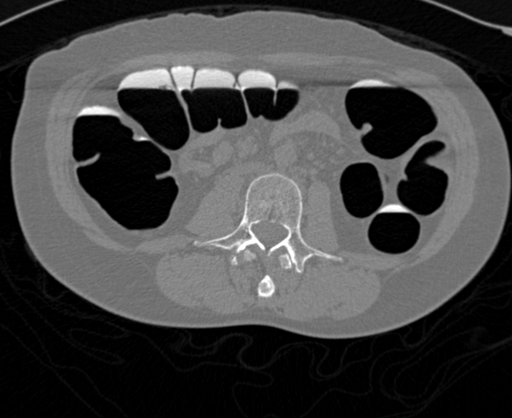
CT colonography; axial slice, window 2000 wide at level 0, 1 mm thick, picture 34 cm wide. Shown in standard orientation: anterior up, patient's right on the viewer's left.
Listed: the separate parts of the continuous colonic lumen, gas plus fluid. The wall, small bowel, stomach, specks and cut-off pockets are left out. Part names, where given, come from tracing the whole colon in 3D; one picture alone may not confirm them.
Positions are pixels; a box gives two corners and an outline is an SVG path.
Patient prone (face down): fluid settles along the anterior wall.
The slice lies about 4 cm above the top of the iliac crests. The open lumen of the colon shows in 6 places.
| Part | Side | Place | Width | Content |
| --- | --- | --- | --- | --- |
| colonic loop | on the patient's right | outline M92 106L117 112L120 124L131 131L135 142H150L168 157L169 168L154 177L172 178L177 191L160 224L126 227L81 184L77 169L93 164L101 155L97 151L77 160L73 154L78 113Z | 4.2 cm | 5% of it is fluid, contrast-tagged, about 870 HU, up to 8 mm deep, fluid at x1=78 y1=106 x2=118 y2=117 |
| colonic loop | on the patient's right | outline M176 66L216 68L235 77L246 70L264 71L277 82L293 85L296 102L279 118H267L260 113L254 116L241 91L246 116L243 124L226 127L218 117L213 128L199 131L193 127L182 92L175 91L188 135L178 148H168L122 108L118 93L121 82L131 73Z | 3.5 cm | fluid fills about 35%, contrast-tagged, about 680 HU, up to 19 mm deep, fluid at x1=120 y1=66 x2=294 y2=94 |
| colonic loop | on the patient's left | x1=340 y1=163 x2=382 y2=217 | 2.5 cm | filled with gas |
| colonic loop | on the patient's left | x1=346 y1=79 x2=436 y2=158 | 3.7 cm | about 5% fluid, contrast-tagged, about 600 HU, up to 7 mm deep, fluid at x1=351 y1=79 x2=392 y2=88 |
| colonic loop | on the patient's left | x1=369 y1=204 x2=419 y2=252 | 3.0 cm | about 10% fluid, contrast-tagged, about 910 HU, up to 7 mm deep, fluid at x1=379 y1=204 x2=408 y2=213 |
| colonic loop | on the patient's left | outline M430 142H440L443 146L422 161L446 175V186L441 203L431 212L422 214L400 200L398 185L401 181L408 180L405 170L416 152Z | 2.6 cm | gas-filled, no fluid |
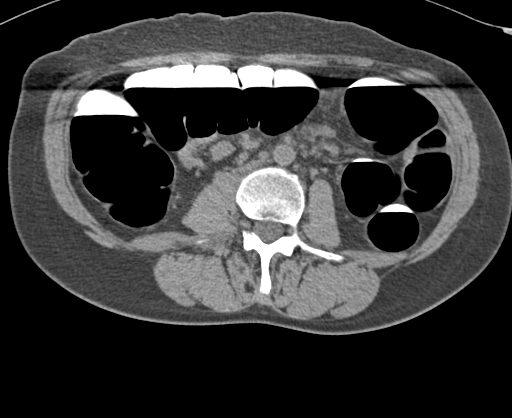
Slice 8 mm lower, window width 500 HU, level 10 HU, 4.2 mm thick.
Colon lumen: 8 pieces.
| Part | Side | Place | Width | Content |
| --- | --- | --- | --- | --- |
| colonic loop | on the patient's right | outline M91 91L125 101L133 112L129 118L137 119L141 125L131 121L128 134H140L142 149L154 146L168 159L172 174L167 183L157 187L166 191L158 218L141 224L116 218L112 211L122 202L100 198L85 183L92 168L77 167L71 129L81 100Z | 4.0 cm | about 15% fluid, tagged bright, near 800 HU, up to 18 mm deep, fluid at x1=75 y1=91 x2=133 y2=118 |
| colonic loop | on the patient's right | x1=125 y1=65 x2=316 y2=149 | 3.8 cm | about 35% fluid, tagged bright, near 640 HU, up to 18 mm deep, fluid at x1=125 y1=65 x2=315 y2=92 |
| colonic loop | on the patient's left | x1=343 y1=159 x2=395 y2=215 | 2.8 cm | gas-filled, no fluid |
| colonic loop | on the patient's left | x1=346 y1=78 x2=436 y2=138 | 3.7 cm | fluid fills about 10%, tagged (540 HU), up to 7 mm deep, fluid at x1=350 y1=78 x2=403 y2=88 |
| colonic loop | on the patient's left | x1=369 y1=204 x2=417 y2=249 | 2.8 cm | fluid fills about 15%, tagged bright, near 860 HU, up to 7 mm deep, fluid at x1=381 y1=204 x2=410 y2=213 |
| colonic loop | on the patient's left | x1=380 y1=142 x2=404 y2=151 | 0.6 cm | filled with gas |
| colonic loop | on the patient's left | x1=406 y1=155 x2=449 y2=209 | 2.5 cm | gas-filled, no fluid |
| colonic loop | on the patient's left | x1=422 y1=131 x2=443 y2=144 | 0.8 cm | filled with gas |
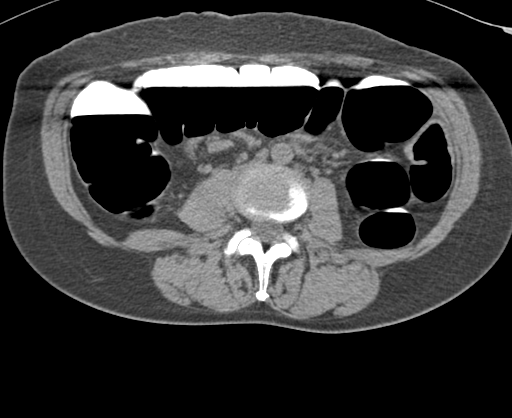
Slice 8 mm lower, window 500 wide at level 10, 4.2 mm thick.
Colon lumen: 6 pieces.
| Part | Side | Place | Width | Content |
| --- | --- | --- | --- | --- |
| colonic loop | on the patient's right | x1=71 y1=82 x2=167 y2=211 | 4.0 cm | fluid fills about 25%, tagged (770 HU), up to 24 mm deep, fluid at x1=72 y1=82 x2=148 y2=118 |
| colonic loop | across the midline | x1=137 y1=65 x2=341 y2=142 | 4.0 cm | fluid fills about 35%, contrast-tagged, about 620 HU, up to 18 mm deep, fluid at x1=137 y1=65 x2=340 y2=92 |
| colonic loop | on the patient's left | x1=343 y1=76 x2=431 y2=149 | 3.6 cm | 10% of it is fluid, contrast-tagged, about 550 HU, up to 10 mm deep, fluid at x1=355 y1=76 x2=409 y2=90 |
| colonic loop | on the patient's left | x1=348 y1=158 x2=407 y2=207 | 3.0 cm | a little fluid, contrast-tagged, about 280 HU, up to 3 mm deep, fluid at x1=373 y1=158 x2=387 y2=162 |
| colonic loop | on the patient's left | x1=360 y1=208 x2=413 y2=246 | 2.3 cm | 5% of it is fluid, contrast-tagged, about 480 HU, up to 4 mm deep, fluid at x1=388 y1=208 x2=405 y2=213 |
| colonic loop | on the patient's left | x1=412 y1=126 x2=450 y2=199 | 2.2 cm | gas-filled, no fluid |